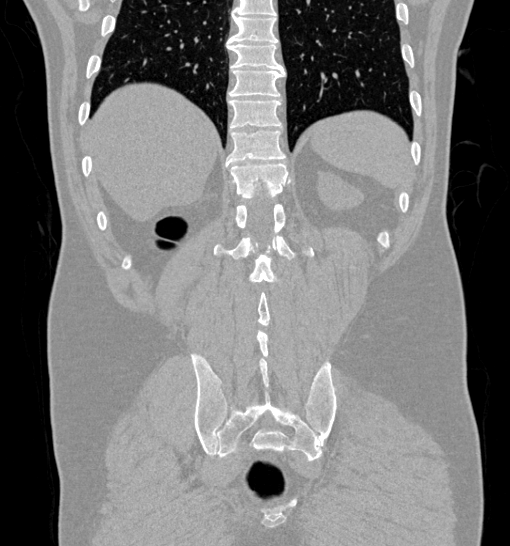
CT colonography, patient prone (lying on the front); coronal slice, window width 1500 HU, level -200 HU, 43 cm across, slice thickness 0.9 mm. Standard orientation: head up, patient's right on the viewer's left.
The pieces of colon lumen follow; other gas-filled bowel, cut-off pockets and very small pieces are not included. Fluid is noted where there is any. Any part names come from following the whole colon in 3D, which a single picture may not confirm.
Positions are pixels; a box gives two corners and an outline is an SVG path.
3 separate pieces of colon lumen.
Ascending colon near the hepatic flexure, on the patient's right, at x1=156 y1=217 x2=186 y2=240: 1.9 cm wide. Ascending colon, on the patient's right, at x1=158 y1=241 x2=173 y2=248: 0.6 cm wide. Rectum, near the midline, at x1=248 y1=462 x2=283 y2=496: 2.5 cm wide.